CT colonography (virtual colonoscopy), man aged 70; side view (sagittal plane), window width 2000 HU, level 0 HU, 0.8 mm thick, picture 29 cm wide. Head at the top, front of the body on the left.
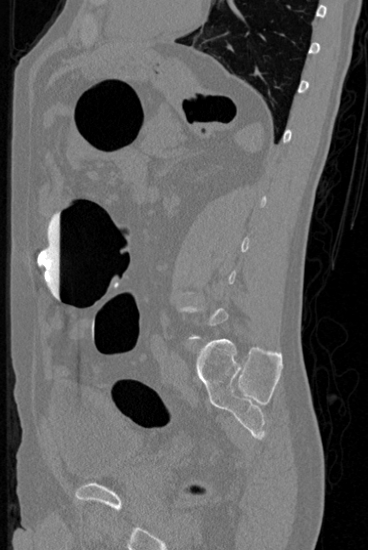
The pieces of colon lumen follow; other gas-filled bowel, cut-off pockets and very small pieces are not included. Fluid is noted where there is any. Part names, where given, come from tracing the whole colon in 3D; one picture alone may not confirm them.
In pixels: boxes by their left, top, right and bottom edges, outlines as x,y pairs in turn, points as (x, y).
Position: prone (lying on the front), as the fluid layers on the front side.
The plane lies 3 cm left of the midline. Colon lumen: 4 pieces.
| Part | Place | Width | Content |
| --- | --- | --- | --- |
| loop of colon | (l=37, t=200, r=129, b=307) | 5.7 cm | about 20% fluid, tagged bright, near 760 HU, up to 20 mm deep, fluid at (l=37, t=207, r=62, b=297) |
| loop of colon | (l=75, t=80, r=142, b=151) | 5.0 cm | gas |
| loop of colon | (l=95, t=293, r=138, b=353) | 3.4 cm | gas-filled; some tagged residue lies along the wall |
| loop of colon | (l=112, t=380, r=168, b=427) | 2.8 cm | gas |